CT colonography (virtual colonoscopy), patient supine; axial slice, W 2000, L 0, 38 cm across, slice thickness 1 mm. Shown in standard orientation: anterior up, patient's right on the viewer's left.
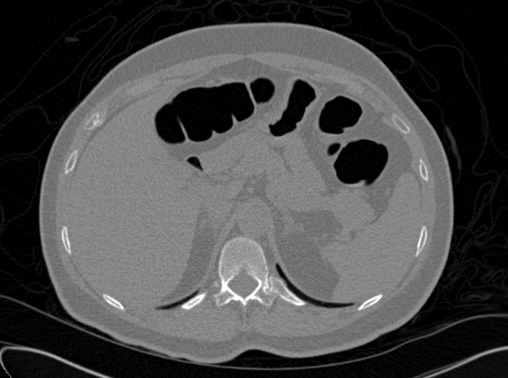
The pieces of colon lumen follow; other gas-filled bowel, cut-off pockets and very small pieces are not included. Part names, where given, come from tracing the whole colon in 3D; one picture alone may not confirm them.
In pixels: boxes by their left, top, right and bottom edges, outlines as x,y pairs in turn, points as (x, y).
Height: about 13 cm above the top of the iliac crests. The open lumen of the colon shows in 4 places.
| Part | Side | Place | Width | Content |
| --- | --- | --- | --- | --- |
| right colic (hepatic) flexure | on the patient's right | (l=156, t=83, r=253, b=142) | 3.4 cm | filled with gas |
| transverse colon near the right colic (hepatic) flexure | near the midline | (l=251, t=79, r=273, b=102) | 1.5 cm | gas-filled, no fluid |
| splenic flexure running into the transverse colon | on the patient's left | (l=320, t=97, r=361, b=133) | 2.2 cm | gas-filled, no fluid |
| splenic flexure | on the patient's left | (l=334, t=140, r=387, b=183) | 2.9 cm | no fluid |